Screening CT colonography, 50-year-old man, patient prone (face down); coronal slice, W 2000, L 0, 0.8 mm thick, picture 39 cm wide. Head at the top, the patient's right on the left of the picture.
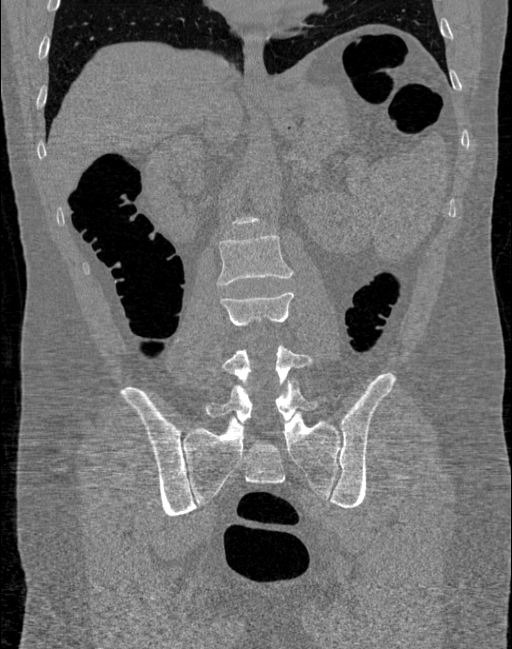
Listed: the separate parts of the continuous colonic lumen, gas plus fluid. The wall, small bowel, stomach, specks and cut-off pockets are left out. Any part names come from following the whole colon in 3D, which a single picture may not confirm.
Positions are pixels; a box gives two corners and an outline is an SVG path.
Colon lumen: 7 pieces.
1. Colon, on the patient's right: outline M106 154L121 156L139 172L140 191L133 200L122 193L117 206L133 204L136 211L128 220L143 215L153 228L147 237L160 234L174 249L165 259L178 256L182 264L177 325L165 337L131 329L116 287L125 278L112 274L121 262L107 266L97 255L102 249L92 247L98 238L84 239L87 229L79 231L72 220L69 197L83 173Z; 4.4 cm wide; no fluid.
2. Colon, on the patient's right: x1=141 y1=341 x2=163 y2=355; 1.0 cm wide; gas-filled, no fluid.
3. Rectum, near the midline: x1=224 y1=525 x2=308 y2=581; 3.9 cm wide; gas only.
4. Colon, near the midline: x1=237 y1=492 x2=298 y2=524; 2.2 cm wide; gas only.
5. Colon, on the patient's left: x1=343 y1=35 x2=406 y2=102; 2.5 cm wide; no fluid.
6. Colon, on the patient's left: outline M383 273L390 274L397 282L398 294L393 303L387 304L390 308L387 316L380 312L377 314L385 322L374 327L381 332L373 344L366 350L358 351L350 342L354 338L348 333L346 312L355 306L353 302L355 293L369 286L376 276Z; 2.3 cm wide; gas only.
7. Colon, on the patient's left: x1=388 y1=84 x2=442 y2=132; 3.3 cm wide; no fluid.